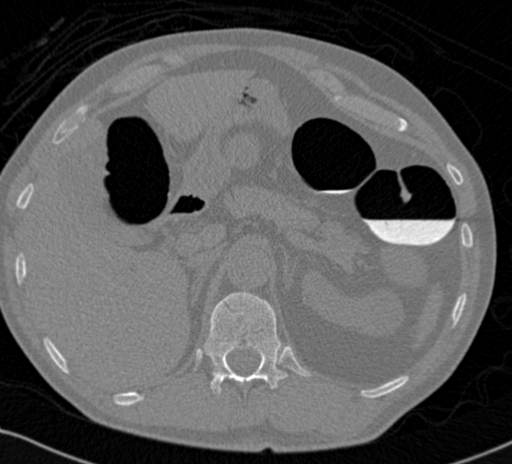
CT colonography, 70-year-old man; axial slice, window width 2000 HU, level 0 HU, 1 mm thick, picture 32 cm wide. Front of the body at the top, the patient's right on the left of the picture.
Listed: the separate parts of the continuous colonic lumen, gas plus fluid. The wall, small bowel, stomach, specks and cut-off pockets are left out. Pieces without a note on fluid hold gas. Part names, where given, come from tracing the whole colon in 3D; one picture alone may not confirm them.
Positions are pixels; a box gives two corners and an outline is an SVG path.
The fluid lies against the posterior wall of the bowel, so the patient is supine.
The slice lies about 16 cm above the top of the iliac crests. 3 separate pieces of colon lumen.
1. Colon, on the patient's right: x1=105 y1=117 x2=168 y2=223; 3.7 cm wide.
2. Colon, on the patient's left: x1=292 y1=118 x2=374 y2=193; 4.3 cm wide; under 5% fluid, tagged bright, near 720 HU, up to 3 mm deep, fluid at x1=322 y1=189 x2=349 y2=193.
3. Colon, on the patient's left: x1=356 y1=166 x2=454 y2=245; 3.1 cm wide; about 30% fluid, tagged bright, near 780 HU, up to 17 mm deep, fluid at x1=364 y1=218 x2=453 y2=245.